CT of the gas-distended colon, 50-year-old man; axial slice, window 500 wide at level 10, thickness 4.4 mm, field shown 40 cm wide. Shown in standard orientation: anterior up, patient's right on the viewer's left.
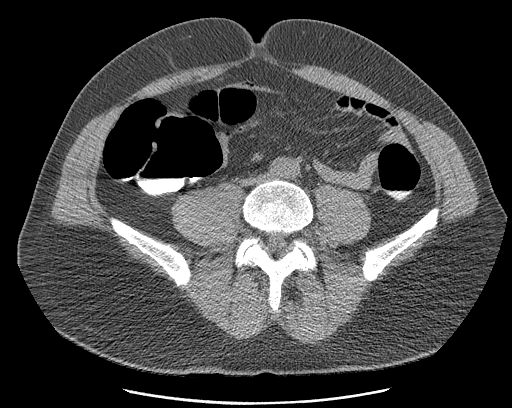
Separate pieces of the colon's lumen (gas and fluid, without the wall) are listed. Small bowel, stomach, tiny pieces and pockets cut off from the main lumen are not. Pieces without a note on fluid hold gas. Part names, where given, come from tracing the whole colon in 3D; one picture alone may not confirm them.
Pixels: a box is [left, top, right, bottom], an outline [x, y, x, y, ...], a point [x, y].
The fluid lies against the posterior wall of the bowel, so the patient is supine (lying on the back).
The slice lies about 1 cm below the iliac crests. 4 separate pieces of colon lumen.
| Part | Side | Place | Width | Content |
| --- | --- | --- | --- | --- |
| colon | on the patient's right | outline [149, 99, 165, 110, 153, 120, 155, 135, 163, 121, 171, 117, 197, 118, 209, 125, 220, 149, 218, 167, 200, 179, 186, 181, 177, 190, 148, 193, 141, 174, 159, 151, 154, 135, 141, 165, 130, 175, 113, 176, 104, 160, 107, 139, 124, 111] | 4.6 cm | 10% of it is fluid, tagged bright, near 780 HU, up to 16 mm deep, fluid at [143, 174, 203, 194] |
| colon | on the patient's right | [193, 92, 217, 118] | 1.6 cm | gas |
| colon | on the patient's right | [220, 90, 253, 122] | 2.3 cm | gas |
| colon | on the patient's left | [379, 145, 419, 197] | 3.0 cm | about 10% fluid, about 170 HU, up to 8 mm deep, fluid at [386, 188, 410, 197] |
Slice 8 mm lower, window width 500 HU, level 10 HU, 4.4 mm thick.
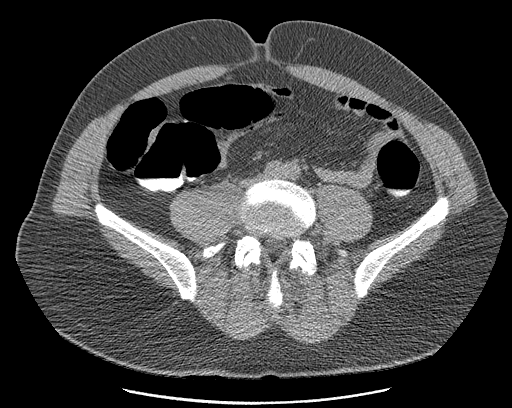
4 separate pieces of colon lumen.
| Part | Side | Place | Width | Content |
| --- | --- | --- | --- | --- |
| colon | on the patient's right | outline [153, 98, 160, 101, 165, 108, 164, 117, 148, 131, 144, 147, 135, 157, 134, 163, 123, 168, 116, 167, 108, 155, 110, 138, 131, 105] | 2.6 cm | gas |
| colon | on the patient's right | [135, 124, 218, 190] | 4.3 cm | 15% of it is fluid, contrast-tagged, about 660 HU, up to 12 mm deep, fluid at [138, 175, 196, 190] |
| colon | on the patient's right | [181, 86, 269, 128] | 3.2 cm | gas |
| colon | on the patient's left | outline [393, 142, 403, 144, 412, 153, 418, 164, 414, 182, 407, 186, 406, 189, 408, 191, 401, 195, 394, 194, 391, 191, 393, 186, 388, 184, 399, 183, 399, 179, 378, 169, 378, 158, 381, 150] | 2.6 cm | about 10% fluid, tagged (240 HU), up to 7 mm deep, fluid at [391, 187, 408, 195] |
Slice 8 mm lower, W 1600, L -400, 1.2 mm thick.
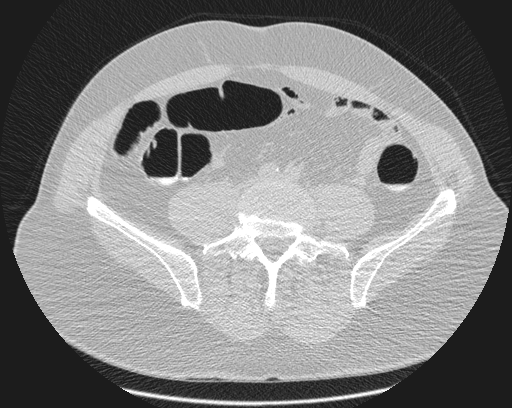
The open lumen of the colon shows in 4 places.
| Part | Side | Place | Width | Content |
| --- | --- | --- | --- | --- |
| colon | on the patient's right | outline [146, 101, 152, 101, 156, 104, 158, 109, 157, 120, 155, 119, 152, 124, 147, 125, 144, 130, 140, 129, 137, 132, 135, 140, 129, 144, 128, 149, 124, 153, 119, 153, 115, 149, 115, 144, 129, 110, 135, 104] | 1.9 cm | gas |
| colon | on the patient's right | [143, 129, 210, 184] | 2.4 cm | about 10% fluid, tagged bright, near 290 HU, up to 8 mm deep, fluid at [148, 175, 189, 184] |
| colon | on the patient's right | [167, 81, 281, 130] | 3.4 cm | gas |
| colon | on the patient's left | [378, 145, 416, 183] | 2.6 cm | gas |